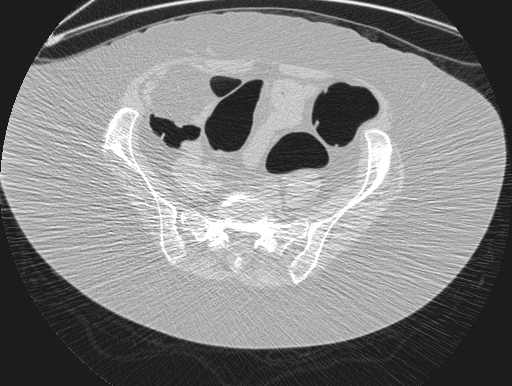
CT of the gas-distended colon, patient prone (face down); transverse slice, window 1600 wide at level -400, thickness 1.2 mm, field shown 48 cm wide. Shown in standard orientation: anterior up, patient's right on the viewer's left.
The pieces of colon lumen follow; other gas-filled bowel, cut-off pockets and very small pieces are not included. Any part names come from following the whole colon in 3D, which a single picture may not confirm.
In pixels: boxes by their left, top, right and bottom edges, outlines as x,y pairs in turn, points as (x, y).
Height: about 4 cm below the iliac crests. The open lumen of the colon shows in 3 places.
1. Colonic loop, near the midline: outline (254,80,260,80,261,85,245,140,237,149,215,149,205,131,207,120,223,99); 3.9 cm wide; filled with gas.
2. Colonic loop, on the patient's left: (l=266, t=133, r=327, b=172); 3.3 cm wide; gas-filled, no fluid.
3. Colonic loop, on the patient's left: (l=312, t=83, r=378, b=145); 4.3 cm wide; gas only.